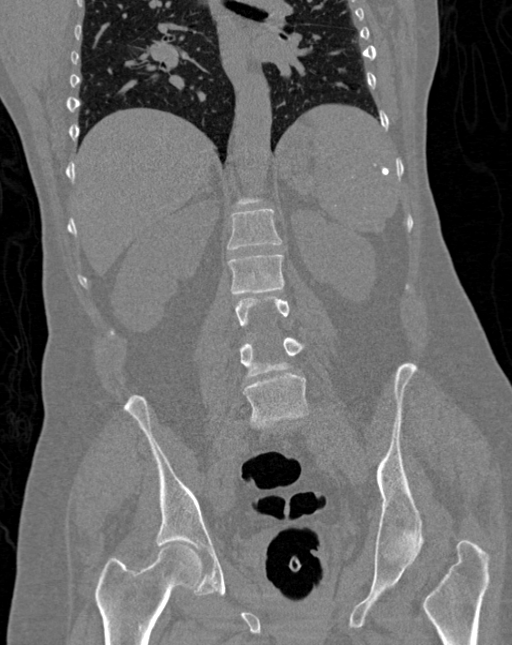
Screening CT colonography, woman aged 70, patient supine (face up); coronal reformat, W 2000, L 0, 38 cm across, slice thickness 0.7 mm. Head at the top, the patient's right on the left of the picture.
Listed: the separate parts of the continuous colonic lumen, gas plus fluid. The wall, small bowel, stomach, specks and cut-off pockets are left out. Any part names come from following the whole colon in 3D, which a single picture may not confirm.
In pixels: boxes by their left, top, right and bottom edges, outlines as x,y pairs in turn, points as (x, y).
4 separate pieces of colon lumen.
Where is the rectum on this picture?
(l=266, t=529, r=320, b=598), 3.5 cm wide, no fluid.
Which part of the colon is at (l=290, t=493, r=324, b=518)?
Sigmoid colon, 1.5 cm wide, gas only.
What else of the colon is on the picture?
Sigmoid colon, near the midline, (l=242, t=452, r=300, b=488), 2.5 cm wide, gas only.
Sigmoid colon, near the midline, (l=257, t=496, r=284, b=519), 1.3 cm wide, filled with gas.